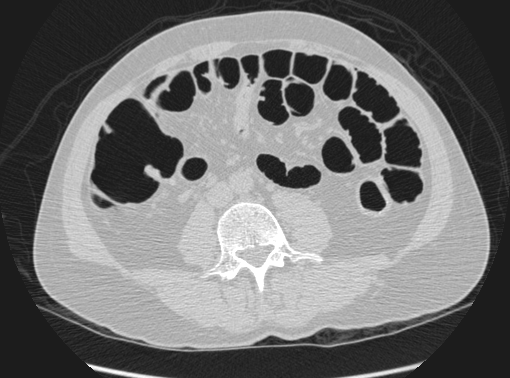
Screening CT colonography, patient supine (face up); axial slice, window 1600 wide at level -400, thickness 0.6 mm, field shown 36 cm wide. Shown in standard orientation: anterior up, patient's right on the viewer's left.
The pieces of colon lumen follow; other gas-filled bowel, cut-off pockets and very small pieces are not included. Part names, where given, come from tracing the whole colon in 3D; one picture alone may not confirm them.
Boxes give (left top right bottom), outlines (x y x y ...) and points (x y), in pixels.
Height: about 2 cm above the top of the iliac crests. Colon lumen: 2 pieces.
1. Cecum near the ascending colon, on the patient's right: outline (128 99 137 101 158 129 177 139 182 147 182 155 167 177 151 163 144 165 142 173 157 182 157 187 138 202 114 199 91 178 101 128 105 134 114 131 106 121); 3.5 cm wide; no fluid.
2. Descending colon, on the patient's left: (360 182 384 210); 1.4 cm wide; gas only.
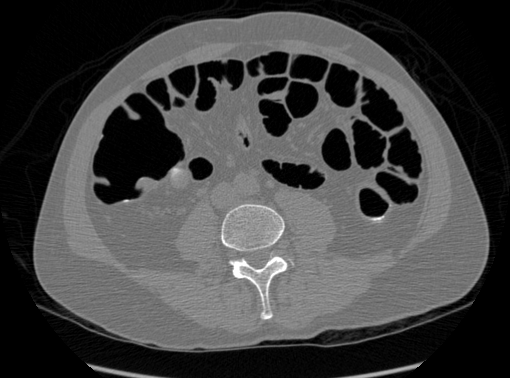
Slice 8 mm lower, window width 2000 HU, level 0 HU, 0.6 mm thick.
The open lumen of the colon shows in 2 places.
1. Cecum near the ascending colon, on the patient's right: outline (133 94 142 94 157 109 164 127 180 140 183 157 158 179 140 176 133 186 139 192 136 197 108 203 94 189 95 184 111 184 105 176 95 174 94 158 104 137 105 124 115 109 121 107 131 120 141 118 126 101); 4.1 cm wide; gas-filled; some tagged residue lies along the wall.
2. Descending colon, on the patient's left: (360 189 387 221); 1.7 cm wide; about 15% fluid, contrast-tagged, about 310 HU, up to 6 mm deep, fluid at (364 213 384 221).
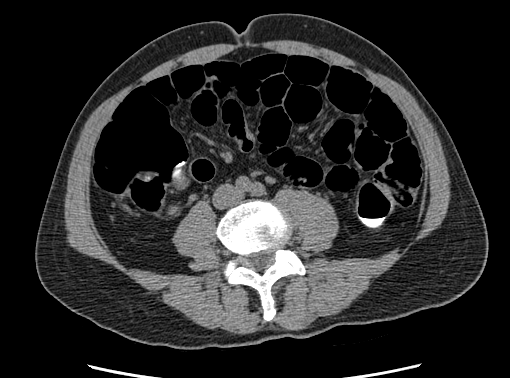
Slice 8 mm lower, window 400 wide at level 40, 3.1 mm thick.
2 separate pieces of colon lumen.
1. Cecum near the ascending colon, on the patient's right: outline (142 87 165 109 168 125 181 138 184 147 180 159 163 170 136 168 121 189 107 189 96 179 94 169 110 174 113 171 96 158 98 144 104 129 117 119 116 110 133 91); 4.2 cm wide; gas, with bright residue at its wall.
2. Descending colon, on the patient's left: (359 185 388 225); 1.9 cm wide; fluid fills about 20%, tagged bright, near 810 HU, up to 7 mm deep, fluid at (361 216 383 225).